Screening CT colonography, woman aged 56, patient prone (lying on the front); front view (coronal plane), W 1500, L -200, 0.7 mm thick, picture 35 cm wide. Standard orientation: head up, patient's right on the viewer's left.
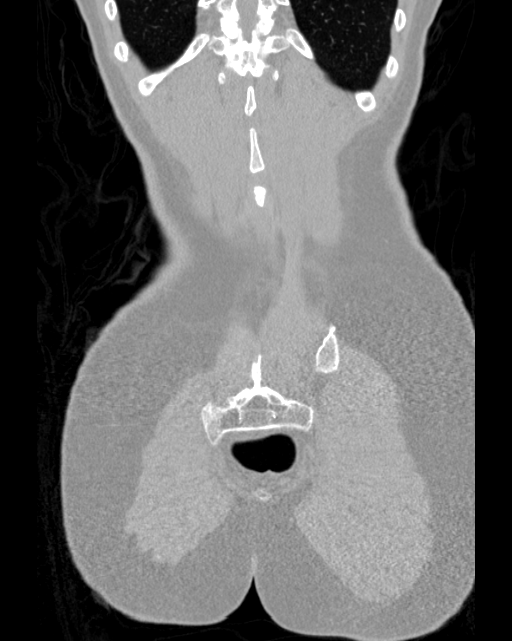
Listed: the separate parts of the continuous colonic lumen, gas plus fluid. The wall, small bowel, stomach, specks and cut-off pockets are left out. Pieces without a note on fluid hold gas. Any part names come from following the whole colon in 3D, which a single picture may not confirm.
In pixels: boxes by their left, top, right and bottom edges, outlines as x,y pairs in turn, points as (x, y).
Colon lumen: one piece.
1. Rectosigmoid region, near the midline: (l=233, t=434, r=294, b=471); 2.3 cm wide.